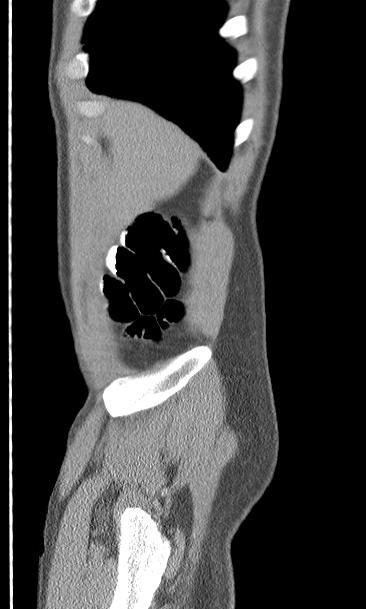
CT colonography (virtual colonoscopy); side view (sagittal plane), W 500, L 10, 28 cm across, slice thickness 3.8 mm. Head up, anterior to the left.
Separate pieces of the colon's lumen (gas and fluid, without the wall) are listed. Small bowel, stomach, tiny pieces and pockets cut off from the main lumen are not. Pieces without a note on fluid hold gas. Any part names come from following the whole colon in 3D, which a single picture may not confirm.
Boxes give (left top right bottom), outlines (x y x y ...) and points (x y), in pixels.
Position: prone, as the fluid layers on the anterior side.
The plane lies 12 cm right of the midline. Colon lumen: one piece.
Colonic loop at outline (148 214 159 216 184 250 181 266 162 245 155 248 159 257 175 270 176 289 166 294 146 269 144 275 162 299 152 313 143 312 134 292 127 288 126 295 137 315 121 319 111 312 114 299 105 290 106 278 122 286 127 281 108 265 109 252 116 247 117 253 124 249 136 257 138 253 134 249 122 244 122 234 141 215): 2.4 cm wide, fluid fills about 5%, contrast-tagged, about 1090 HU, up to 8 mm deep, fluid at (121 231 128 246) and (108 247 118 273).